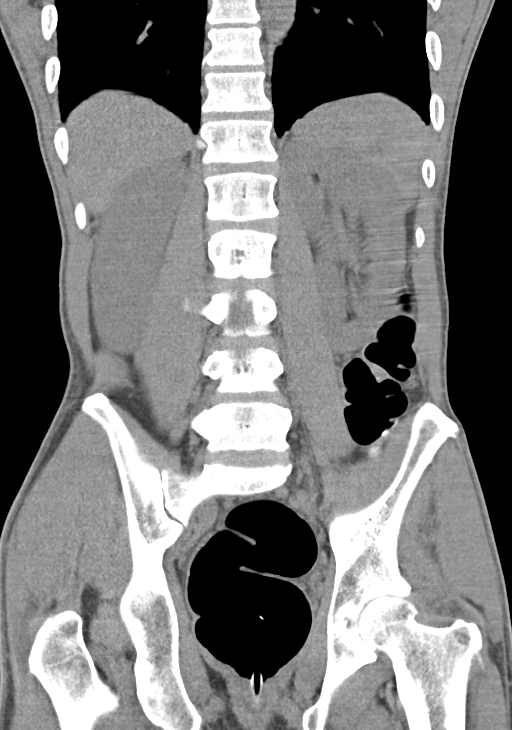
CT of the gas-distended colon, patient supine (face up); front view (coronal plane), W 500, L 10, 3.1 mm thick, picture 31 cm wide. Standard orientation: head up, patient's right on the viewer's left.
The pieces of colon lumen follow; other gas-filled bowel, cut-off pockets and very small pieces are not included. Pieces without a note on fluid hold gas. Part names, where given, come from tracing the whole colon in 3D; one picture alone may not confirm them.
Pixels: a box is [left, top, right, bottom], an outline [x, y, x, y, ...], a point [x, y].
3 separate pieces of colon lumen.
1. Rectum near the sigmoid colon, near the midline: [189, 503, 315, 677]; 5.4 cm wide.
2. Descending colon near the sigmoid colon, on the patient's left: outline [355, 360, 366, 366, 377, 385, 386, 381, 396, 383, 398, 389, 386, 391, 383, 394, 385, 400, 401, 394, 405, 399, 403, 410, 397, 415, 389, 416, 387, 425, 368, 442, 355, 440, 345, 412, 346, 408, 355, 404, 347, 397, 347, 392, 352, 387, 346, 384, 344, 372]; 2.2 cm wide.
3. Descending colon, on the patient's left: outline [400, 317, 408, 318, 413, 323, 412, 337, 409, 343, 413, 363, 409, 365, 401, 360, 394, 365, 396, 370, 403, 370, 407, 373, 402, 378, 394, 376, 383, 365, 366, 355, 370, 345, 384, 342, 379, 337, 380, 330, 384, 329, 393, 319]; 1.8 cm wide.